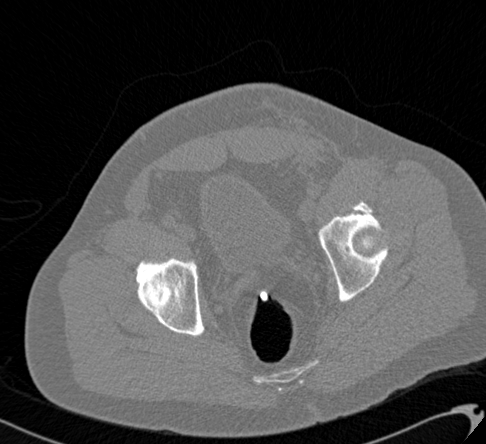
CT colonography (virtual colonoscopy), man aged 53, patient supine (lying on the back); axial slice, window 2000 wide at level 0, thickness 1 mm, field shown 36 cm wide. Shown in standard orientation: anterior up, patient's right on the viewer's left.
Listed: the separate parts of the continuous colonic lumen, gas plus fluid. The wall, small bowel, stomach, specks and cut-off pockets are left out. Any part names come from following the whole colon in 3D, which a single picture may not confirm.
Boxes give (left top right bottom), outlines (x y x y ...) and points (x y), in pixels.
Level: about 11 cm below the iliac crests. One piece of colon lumen.
1. Rectum: (251 296 291 361); 2.9 cm wide; gas-filled; some tagged residue lies along the wall.